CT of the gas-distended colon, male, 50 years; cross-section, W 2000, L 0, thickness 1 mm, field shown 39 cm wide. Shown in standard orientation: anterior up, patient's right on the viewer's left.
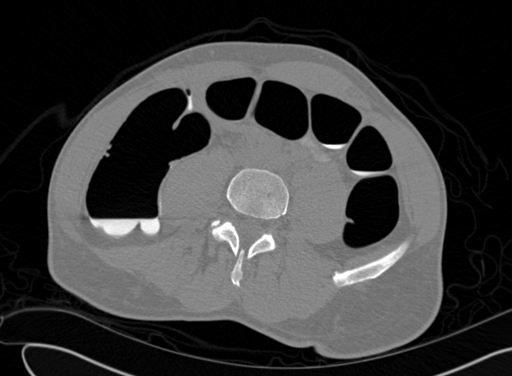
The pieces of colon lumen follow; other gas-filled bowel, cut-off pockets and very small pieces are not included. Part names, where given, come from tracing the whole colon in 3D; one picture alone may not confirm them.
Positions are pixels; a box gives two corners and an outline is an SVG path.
Patient supine (lying on the back): fluid settles along the back wall.
Level: about 1 cm below the iliac crests. 6 separate pieces of colon lumen.
| Part | Side | Place | Width | Content |
| --- | --- | --- | --- | --- |
| cecum near the ascending colon | on the patient's right | outline M174 88L183 93L186 104L171 129L175 130L186 115L198 113L209 127L207 143L168 161L156 193L154 235L145 234L138 225L120 237L107 235L93 225L87 207L93 174L103 157L110 156L107 151L112 147L111 141L134 109L148 97Z | 5.2 cm | about 10% fluid, tagged bright, near 820 HU, up to 18 mm deep, fluid at x1=90 y1=215 x2=157 y2=237 |
| sigmoid colon | near the midline | x1=206 y1=78 x2=255 y2=119 | 2.9 cm | filled with gas |
| sigmoid colon | near the midline | x1=255 y1=81 x2=307 y2=139 | 3.7 cm | gas only |
| sigmoid colon | on the patient's left | x1=311 y1=94 x2=360 y2=148 | 3.3 cm | about 5% fluid, contrast-tagged, about 940 HU, up to 5 mm deep, fluid at x1=324 y1=143 x2=344 y2=148 |
| descending colon near the sigmoid colon | on the patient's left | x1=344 y1=176 x2=398 y2=246 | 3.8 cm | no fluid |
| sigmoid-descending junction | on the patient's left | x1=347 y1=126 x2=391 y2=175 | 2.9 cm | about 5% fluid, tagged bright, near 680 HU, up to 5 mm deep, fluid at x1=352 y1=169 x2=372 y2=175 |